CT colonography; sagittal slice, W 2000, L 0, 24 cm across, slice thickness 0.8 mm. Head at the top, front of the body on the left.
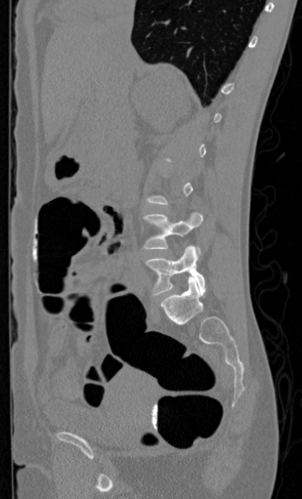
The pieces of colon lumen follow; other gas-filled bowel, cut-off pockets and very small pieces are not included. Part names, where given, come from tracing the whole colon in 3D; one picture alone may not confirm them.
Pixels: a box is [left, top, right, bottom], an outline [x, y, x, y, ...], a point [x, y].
The fluid lies against the front wall of the bowel, so the patient is prone (face down).
The plane lies 2 cm right of the midline. Colon lumen: 6 pieces.
Transverse colon at outline [57, 198, 87, 206, 98, 218, 99, 226, 93, 235, 85, 226, 81, 228, 81, 236, 86, 241, 70, 256, 61, 290, 43, 292, 39, 284, 39, 261, 33, 258, 34, 238, 39, 237, 34, 233, 35, 219, 43, 205]: 3.6 cm wide, fluid fills about 5%, tagged bright, near 540 HU, up to 5 mm deep, fluid at [34, 223, 38, 234] and [33, 237, 38, 260]. Transverse colon at [43, 296, 62, 313]: 1.2 cm wide, gas only. Cecum at [70, 297, 92, 330]: 1.5 cm wide, gas only. Sigmoid colon at outline [128, 294, 134, 295, 143, 307, 144, 333, 157, 332, 174, 339, 185, 347, 182, 359, 193, 354, 209, 367, 214, 378, 209, 388, 165, 388, 155, 376, 113, 353, 106, 325, 108, 302]: 3.2 cm wide, gas only. Rectum at [143, 433, 157, 444]: 0.8 cm wide, gas only. Rectum at [151, 396, 221, 448]: 3.6 cm wide, 5% of it is fluid, tagged (910 HU), up to 6 mm deep, fluid at [151, 405, 158, 427].